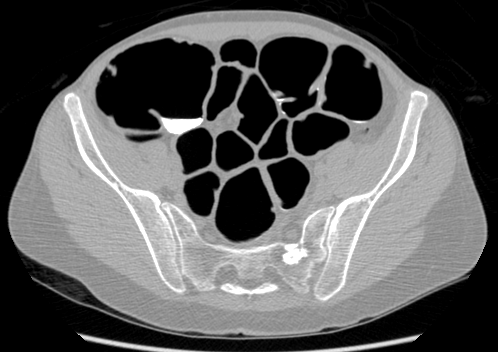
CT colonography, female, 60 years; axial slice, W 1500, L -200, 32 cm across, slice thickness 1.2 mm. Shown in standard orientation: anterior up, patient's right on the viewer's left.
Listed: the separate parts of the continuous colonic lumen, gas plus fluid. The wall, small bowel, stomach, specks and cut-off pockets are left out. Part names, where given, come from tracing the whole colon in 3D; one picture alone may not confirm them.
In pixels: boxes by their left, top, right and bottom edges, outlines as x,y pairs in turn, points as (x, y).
The fluid lies against the back wall of the bowel, so the patient is supine.
Height: about 6 cm below the iliac crests. Colon lumen: 6 pieces.
| Part | Side | Place | Width | Content |
| --- | --- | --- | --- | --- |
| cecum | on the patient's right | (l=96, t=39, r=214, b=133) | 4.6 cm | 5% of it is fluid, tagged (1690 HU), up to 12 mm deep, fluid at (l=162, t=116, r=202, b=133) |
| sigmoid colon | near the midline | (l=216, t=168, r=274, b=240) | 3.4 cm | filled with gas |
| transverse colon | on the patient's left | (l=259, t=37, r=326, b=116) | 3.5 cm | no fluid |
| sigmoid colon | on the patient's left | (l=268, t=158, r=308, b=208) | 2.3 cm | gas-filled, no fluid |
| sigmoid colon | on the patient's left | (l=292, t=113, r=348, b=154) | 2.2 cm | filled with gas |
| transverse colon | on the patient's left | (l=322, t=45, r=381, b=119) | 3.3 cm | gas only |